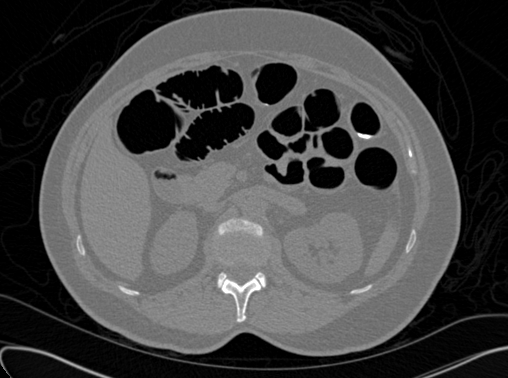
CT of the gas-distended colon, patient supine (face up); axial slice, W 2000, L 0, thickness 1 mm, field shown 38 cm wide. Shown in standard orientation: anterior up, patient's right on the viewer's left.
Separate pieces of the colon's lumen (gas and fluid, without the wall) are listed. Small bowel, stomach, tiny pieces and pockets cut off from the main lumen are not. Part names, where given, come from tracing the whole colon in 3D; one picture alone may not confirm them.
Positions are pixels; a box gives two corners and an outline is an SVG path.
The slice lies about 9 cm above the iliac crests. The open lumen of the colon shows in 4 places.
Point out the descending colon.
On the patient's left, x1=355 y1=148 x2=396 y2=188, 2.8 cm wide, gas only.
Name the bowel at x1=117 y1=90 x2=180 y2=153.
Ascending colon near the hepatic flexure, 3.8 cm wide, filled with gas.
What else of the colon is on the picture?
Transverse colon, near the midline, x1=256 y1=63 x2=296 y2=103, 2.5 cm wide, gas only.
Transverse colon, on the patient's left, x1=351 y1=103 x2=379 y2=138, 1.9 cm wide, 10% of it is fluid, contrast-tagged, about 1300 HU, up to 6 mm deep, fluid at x1=356 y1=131 x2=372 y2=138.